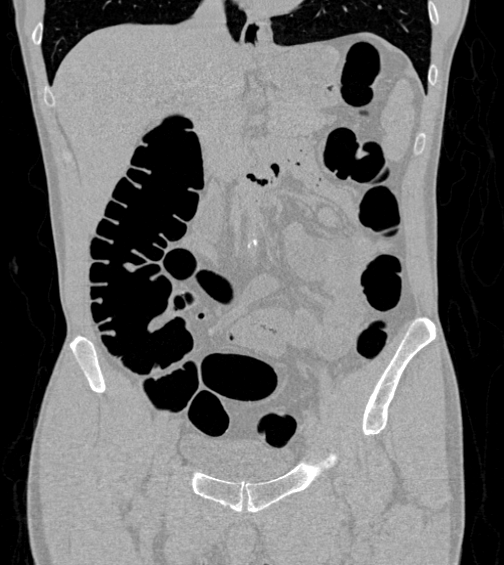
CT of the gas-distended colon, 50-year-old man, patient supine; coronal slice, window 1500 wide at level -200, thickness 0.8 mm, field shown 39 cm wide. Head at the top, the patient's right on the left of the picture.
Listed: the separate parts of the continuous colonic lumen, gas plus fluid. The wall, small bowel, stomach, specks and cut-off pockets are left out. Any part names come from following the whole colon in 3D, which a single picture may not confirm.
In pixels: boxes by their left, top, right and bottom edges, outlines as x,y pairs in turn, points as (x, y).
9 separate pieces of colon lumen.
Stretch from the ascending colon to the cecum, on the patient's right, at outline (174,116,191,123,183,129,196,135,200,148,202,187,186,188,198,195,194,214,188,220,171,215,185,224,179,239,157,233,166,243,151,243,163,252,159,259,132,248,145,261,121,265,131,273,158,265,148,279,162,275,171,290,146,330,151,334,179,317,192,346,174,362,164,367,154,362,147,374,139,374,102,340,116,335,99,329,112,317,94,320,91,305,103,299,91,298,91,287,108,282,92,281,90,268,110,260,93,258,91,244,95,237,114,243,97,232,102,219,120,223,105,215,109,202,128,207,113,197,114,189,124,177,142,187,128,170,152,171,131,164,135,150,146,147,143,137): 4.2 cm wide, a trace of fluid. Sigmoid colon, on the patient's right, at (l=188, t=390, r=228, b=435): 2.6 cm wide, no fluid. Sigmoid colon, near the midline, at (l=202, t=353, r=276, b=400): 3.4 cm wide, gas-filled, no fluid. Sigmoid colon, near the midline, at (l=258, t=414, r=295, b=446): 2.0 cm wide, no fluid. Descending colon, on the patient's left, at outline (338,128,348,129,354,134,358,145,354,153,356,160,370,154,363,148,365,143,374,142,380,147,384,161,378,172,369,180,361,182,352,178,350,174,345,178,340,178,336,174,338,172,336,168,332,171,326,166,324,153,327,139,329,134): 2.4 cm wide, no fluid. Descending colon running into the splenic flexure, on the patient's left, at (l=341, t=42, r=379, b=105): 2.6 cm wide, gas only. Sigmoid colon, on the patient's left, at (l=357, t=321, r=386, b=357): 1.9 cm wide, no fluid. Descending colon, on the patient's left, at (l=359, t=186, r=399, b=230): 2.9 cm wide, gas only. Junction of the sigmoid and descending colon, on the patient's left, at (l=361, t=255, r=400, b=310): 2.8 cm wide, filled with gas.